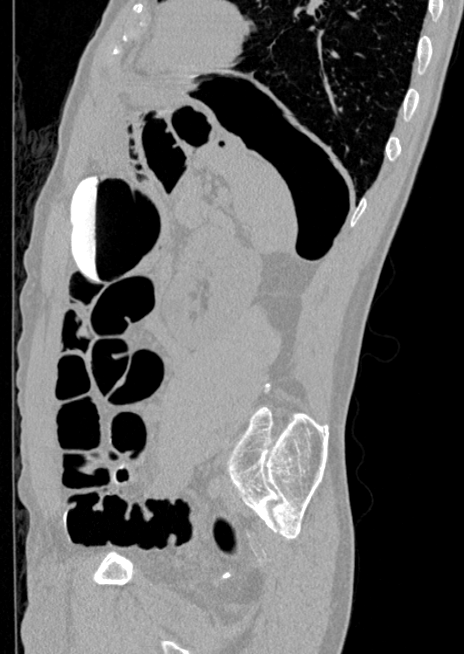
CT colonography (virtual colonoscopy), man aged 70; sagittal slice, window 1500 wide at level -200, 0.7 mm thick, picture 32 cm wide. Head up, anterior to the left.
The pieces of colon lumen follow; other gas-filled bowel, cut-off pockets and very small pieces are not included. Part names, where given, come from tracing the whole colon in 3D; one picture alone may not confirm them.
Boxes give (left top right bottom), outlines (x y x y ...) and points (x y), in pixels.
The fluid lies against the front wall of the bowel, so the patient is prone (face down).
The plane lies 6 cm left of the midline. 3 separate pieces of colon lumen.
1. Sigmoid colon: (63 493 190 548); 2.4 cm wide; a little fluid, contrast-tagged, about 390 HU, up to 4 mm deep, fluid at (63 511 68 529).
2. Transverse colon: (70 178 159 280); 5.4 cm wide; about 35% fluid, tagged bright, near 650 HU, up to 21 mm deep, fluid at (70 178 100 280).
3. Rectosigmoid region: (214 521 234 550); 1.2 cm wide; gas only.